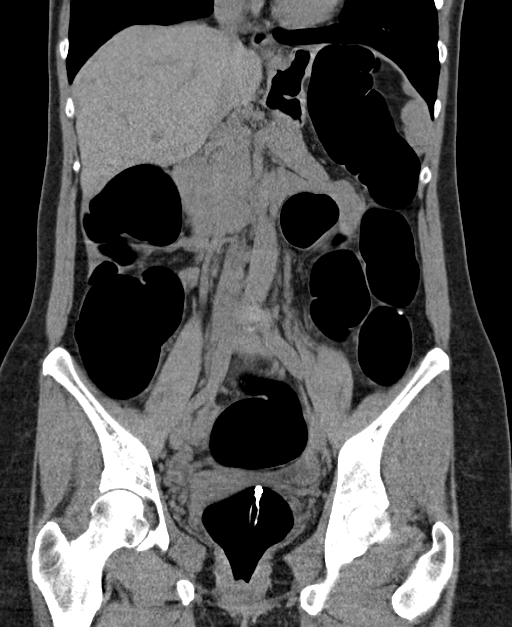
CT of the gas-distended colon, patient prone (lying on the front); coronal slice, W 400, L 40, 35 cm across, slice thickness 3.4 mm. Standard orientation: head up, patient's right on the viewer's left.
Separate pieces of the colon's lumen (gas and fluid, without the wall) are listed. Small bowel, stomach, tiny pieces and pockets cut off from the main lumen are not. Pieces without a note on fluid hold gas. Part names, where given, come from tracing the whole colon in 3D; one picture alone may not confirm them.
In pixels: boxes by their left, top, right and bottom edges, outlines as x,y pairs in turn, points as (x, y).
Colon lumen: 11 pieces.
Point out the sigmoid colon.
On the patient's left, (l=282, t=194, r=337, b=246), 3.1 cm wide; on the patient's left, (l=311, t=253, r=368, b=335), 3.4 cm wide.
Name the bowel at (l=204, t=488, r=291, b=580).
Rectum, 2.6 cm wide, gas-filled; some tagged residue lies along the wall.
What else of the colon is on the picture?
Ascending colon, on the patient's right, (l=76, t=270, r=182, b=396), 5.4 cm wide.
Right colic (hepatic) flexure running into the ascending colon, on the patient's right, outline (87,218,92,219,98,225,113,234,115,236,115,239,101,241,94,239,86,226), 1.0 cm wide.
Right colic (hepatic) flexure, on the patient's right, (l=91, t=166, r=180, b=243), 3.7 cm wide.
Ascending colon near the right colic (hepatic) flexure, on the patient's right, (l=104, t=244, r=121, b=252), 0.7 cm wide.
Upper rectum or lowest sigmoid colon, near the midline, (l=212, t=385, r=305, b=467), 4.6 cm wide.
Descending colon running into the left colic (splenic) flexure, on the patient's left, outline (329,47,356,47,372,56,369,69,356,70,358,75,369,76,371,80,362,96,377,92,395,134,418,161,415,189,404,205,389,205,377,199,360,178,360,171,350,171,331,155,315,127,309,107,313,68,320,51), 4.7 cm wide.
Junction of the sigmoid and descending colon, on the patient's left, (l=359, t=309, r=410, b=382), 3.4 cm wide.
Transverse colon, on the patient's left, (l=361, t=211, r=417, b=303), 3.5 cm wide.